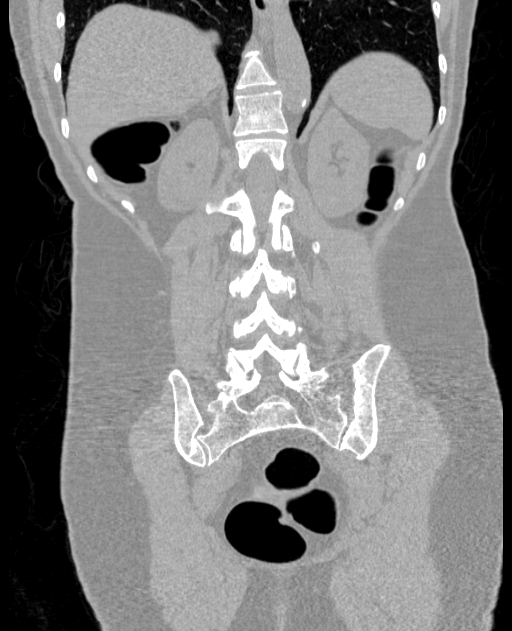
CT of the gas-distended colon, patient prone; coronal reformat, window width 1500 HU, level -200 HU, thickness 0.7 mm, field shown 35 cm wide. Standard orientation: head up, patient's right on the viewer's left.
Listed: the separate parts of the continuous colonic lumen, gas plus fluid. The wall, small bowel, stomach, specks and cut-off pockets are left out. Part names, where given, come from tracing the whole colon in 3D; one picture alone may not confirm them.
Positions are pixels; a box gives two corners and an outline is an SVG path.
Colon lumen: 6 pieces.
Right colic (hepatic) flexure running into the ascending colon, on the patient's right, at x1=92 y1=122 x2=168 y2=182: 3.0 cm wide, filled with gas. Rectum, near the midline, at x1=225 y1=502 x2=305 y2=561: 3.5 cm wide, gas-filled, no fluid. Upper rectum or lowest sigmoid colon, near the midline, at x1=266 y1=448 x2=318 y2=488: 2.6 cm wide, gas only. Sigmoid colon, on the patient's left, at x1=287 y1=490 x2=334 y2=532: 2.5 cm wide, no fluid. Descending colon, on the patient's left, at x1=359 y1=212 x2=374 y2=223: 0.8 cm wide, filled with gas. Descending colon, on the patient's left, at x1=366 y1=166 x2=393 y2=210: 1.6 cm wide, filled with gas.